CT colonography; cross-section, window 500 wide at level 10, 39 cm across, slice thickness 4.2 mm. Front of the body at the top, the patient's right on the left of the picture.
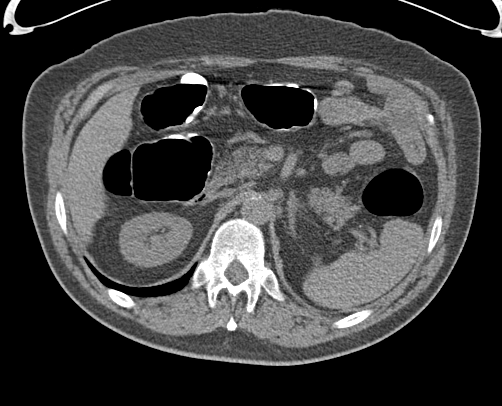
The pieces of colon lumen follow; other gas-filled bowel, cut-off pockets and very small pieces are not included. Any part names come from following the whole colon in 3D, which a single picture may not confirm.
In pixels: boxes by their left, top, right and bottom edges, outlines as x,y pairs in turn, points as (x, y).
Patient prone (lying on the front): fluid settles along the anterior wall.
The slice lies about 13 cm above the top of the iliac crests. The open lumen of the colon shows in 5 places.
1. Ascending colon, on the patient's right: (l=105, t=151, r=130, b=194); 1.9 cm wide; filled with gas.
2. Ascending colon near the hepatic flexure, on the patient's right: (l=134, t=134, r=210, b=199); 4.7 cm wide; under 5% fluid, tagged bright, near 560 HU, up to 5 mm deep, fluid at (l=167, t=135, r=185, b=141).
3. Hepatic flexure, on the patient's right: outline (186,73,196,73,206,81,201,104,194,106,181,123,161,127,149,124,146,121,147,114,142,112,144,99,152,98,160,89,178,85,181,77); 2.8 cm wide; fluid fills about 15%, contrast-tagged, about 1040 HU, up to 11 mm deep, fluid at (l=179, t=73, r=206, b=86).
4. Transverse colon, on the patient's left: (l=242, t=83, r=313, b=127); 3.4 cm wide; about 5% fluid, up to 4 mm deep, fluid at (l=268, t=83, r=283, b=87) and (l=286, t=84, r=297, b=88).
5. Descending colon, on the patient's left: (l=363, t=170, r=421, b=214); 3.4 cm wide; no fluid.